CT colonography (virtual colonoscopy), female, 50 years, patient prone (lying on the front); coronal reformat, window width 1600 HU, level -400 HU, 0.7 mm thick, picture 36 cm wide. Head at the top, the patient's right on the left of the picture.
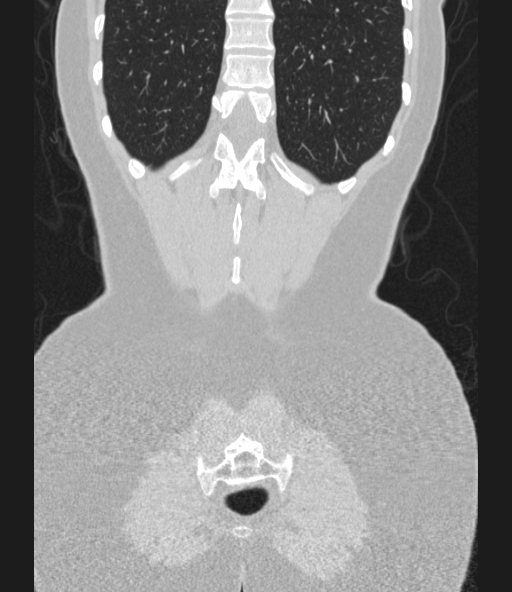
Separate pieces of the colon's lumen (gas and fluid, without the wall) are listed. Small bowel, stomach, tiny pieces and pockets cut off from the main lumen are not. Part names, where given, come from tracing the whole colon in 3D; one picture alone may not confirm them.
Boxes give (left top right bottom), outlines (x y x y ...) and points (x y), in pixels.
One piece of colon lumen.
1. Rectum near the sigmoid colon, near the midline: (227 489 266 513); 1.6 cm wide; gas only.